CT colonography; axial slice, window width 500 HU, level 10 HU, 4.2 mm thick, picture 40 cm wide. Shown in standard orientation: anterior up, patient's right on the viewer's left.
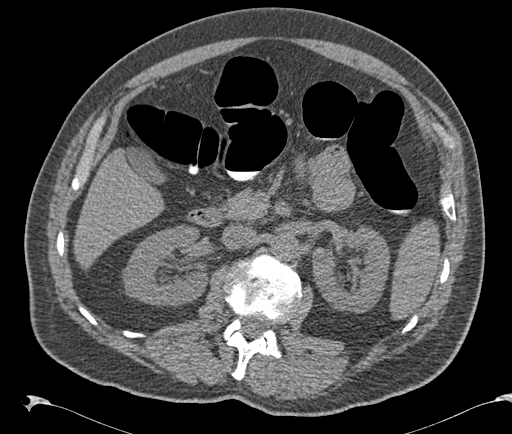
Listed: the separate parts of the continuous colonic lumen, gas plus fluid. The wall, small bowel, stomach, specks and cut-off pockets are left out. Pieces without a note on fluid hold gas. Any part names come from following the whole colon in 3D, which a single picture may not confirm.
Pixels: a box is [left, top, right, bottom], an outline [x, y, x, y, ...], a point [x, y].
Patient supine: fluid settles along the posterior wall.
The slice lies about 8 cm above the iliac crests. The open lumen of the colon shows in 6 places.
Transverse colon near the hepatic flexure, on the patient's right, at outline [137, 107, 149, 107, 161, 112, 162, 131, 167, 114, 170, 113, 197, 121, 201, 128, 194, 157, 188, 162, 178, 161, 163, 155, 157, 147, 145, 141, 129, 119, 130, 111]: 3.0 cm wide. Transverse colon, on the patient's right, at [199, 131, 217, 165]: 1.2 cm wide. Transverse colon, near the midline, at [216, 58, 276, 104]: 3.4 cm wide. Transverse colon, near the midline, at [223, 109, 286, 180]: 3.7 cm wide, fluid fills about 10%, contrast-tagged, about 300 HU, up to 9 mm deep, fluid at [228, 169, 258, 180]. Transverse colon, on the patient's left, at [303, 83, 355, 136]: 3.9 cm wide. Descending colon, on the patient's left, at outline [383, 92, 394, 94, 402, 106, 396, 134, 384, 147, 396, 153, 416, 192, 412, 205, 402, 213, 390, 211, 372, 196, 348, 149, 349, 133, 359, 106, 370, 105]: 3.3 cm wide, a little fluid, up to 5 mm deep, fluid at [390, 208, 408, 213].